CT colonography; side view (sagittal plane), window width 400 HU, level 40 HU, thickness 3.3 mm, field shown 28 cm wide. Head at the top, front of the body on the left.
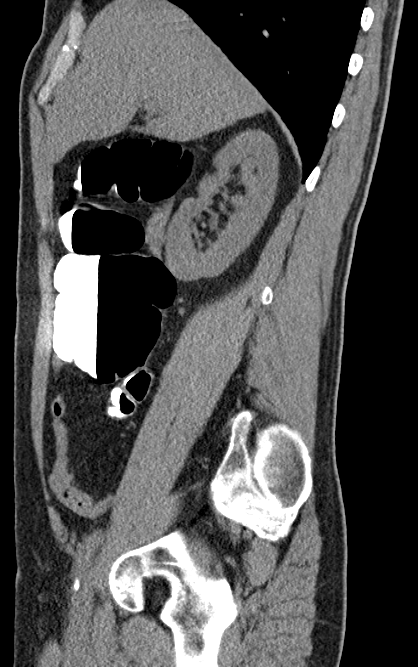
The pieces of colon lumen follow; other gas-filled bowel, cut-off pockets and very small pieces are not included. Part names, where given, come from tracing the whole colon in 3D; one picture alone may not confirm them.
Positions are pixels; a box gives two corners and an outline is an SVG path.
The fluid lies against the anterior wall of the bowel, so the patient is prone.
The plane lies 5 cm right of the midline. 3 separate pieces of colon lumen.
1. Cecum: x1=54 y1=256 x2=175 y2=380; 6.4 cm wide; 40% of it is fluid, tagged bright, near 930 HU, up to 32 mm deep, fluid at x1=54 y1=256 x2=101 y2=377.
2. Transverse colon: x1=59 y1=209 x2=142 y2=253; 2.7 cm wide; fluid fills about 15%, contrast-tagged, about 1030 HU, up to 11 mm deep, fluid at x1=59 y1=209 x2=75 y2=250.
3. Transverse colon near the right colic (hepatic) flexure: x1=74 y1=141 x2=188 y2=201; 3.0 cm wide; under 5% fluid, contrast-tagged, about 750 HU, up to 7 mm deep, fluid at x1=74 y1=179 x2=83 y2=189.